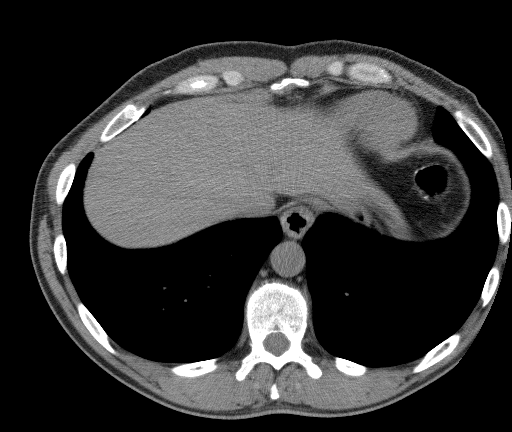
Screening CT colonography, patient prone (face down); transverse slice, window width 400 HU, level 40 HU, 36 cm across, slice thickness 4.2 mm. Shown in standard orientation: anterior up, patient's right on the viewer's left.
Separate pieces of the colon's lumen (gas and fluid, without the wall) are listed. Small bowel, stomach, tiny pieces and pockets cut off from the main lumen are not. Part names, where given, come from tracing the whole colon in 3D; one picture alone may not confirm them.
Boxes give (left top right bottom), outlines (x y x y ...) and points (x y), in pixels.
The slice lies about 21 cm above the iliac crests. The open lumen of the colon shows in one place.
Splenic flexure, on the patient's left, at (418 169 441 185): 1.1 cm wide, filled with gas.